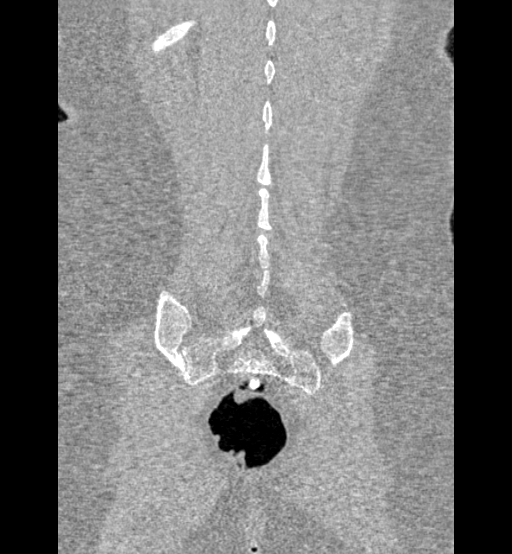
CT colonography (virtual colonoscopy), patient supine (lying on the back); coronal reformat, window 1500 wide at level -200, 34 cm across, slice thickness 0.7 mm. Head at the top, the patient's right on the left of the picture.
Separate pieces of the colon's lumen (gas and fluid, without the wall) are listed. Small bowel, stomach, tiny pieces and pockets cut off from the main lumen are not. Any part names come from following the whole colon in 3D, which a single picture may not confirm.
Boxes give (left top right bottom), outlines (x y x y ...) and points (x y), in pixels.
The open lumen of the colon shows in one place.
| Part | Side | Place | Width | Content |
| --- | --- | --- | --- | --- |
| rectosigmoid region | near the midline | outline (231 393 238 406 249 403 249 400 261 399 279 415 285 434 284 443 267 462 248 466 244 449 221 449 221 435 213 432 209 419 224 397) | 3.3 cm | gas only |